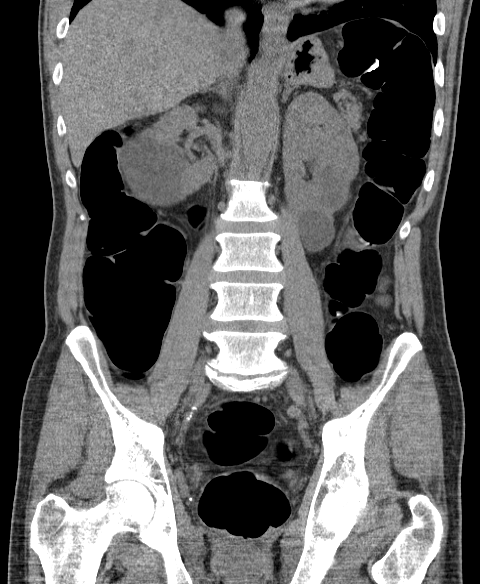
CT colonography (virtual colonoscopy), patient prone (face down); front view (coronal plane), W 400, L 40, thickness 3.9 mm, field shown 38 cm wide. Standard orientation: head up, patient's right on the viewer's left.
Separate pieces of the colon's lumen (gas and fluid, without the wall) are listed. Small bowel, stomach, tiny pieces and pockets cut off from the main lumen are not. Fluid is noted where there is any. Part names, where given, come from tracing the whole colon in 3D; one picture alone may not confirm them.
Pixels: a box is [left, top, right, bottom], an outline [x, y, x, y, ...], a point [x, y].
8 separate pieces of colon lumen.
1. Ascending colon near the cecum, on the patient's right: outline [99, 137, 114, 152, 121, 185, 118, 193, 145, 205, 155, 216, 136, 237, 146, 238, 155, 227, 166, 227, 181, 236, 185, 247, 179, 276, 174, 280, 158, 278, 163, 285, 173, 288, 174, 297, 157, 355, 143, 370, 113, 361, 86, 301, 87, 261, 91, 257, 104, 258, 116, 266, 116, 256, 129, 249, 126, 246, 100, 254, 94, 253, 104, 251, 103, 244, 94, 249, 88, 244, 93, 217, 82, 198, 81, 178, 86, 153]; 6.0 cm wide.
2. Right colic (hepatic) flexure running into the ascending colon, on the patient's right: [107, 132, 120, 144]; 0.6 cm wide.
3. Rectum, near the midline: [199, 473, 289, 536]; 4.2 cm wide.
4. Rectum near the sigmoid colon, near the midline: [209, 404, 273, 463]; 3.1 cm wide.
5. Descending colon, on the patient's left: [327, 251, 378, 305]; 2.9 cm wide.
6. Junction of the sigmoid and descending colon, on the patient's left: [327, 314, 380, 378]; 3.4 cm wide.
7. Descending colon running into the left colic (splenic) flexure, on the patient's left: outline [365, 19, 378, 19, 405, 32, 391, 45, 391, 52, 411, 35, 428, 54, 433, 88, 428, 146, 421, 156, 400, 151, 397, 155, 401, 157, 390, 159, 422, 161, 420, 181, 409, 194, 396, 191, 393, 183, 367, 170, 367, 164, 378, 159, 366, 157, 369, 145, 388, 140, 373, 138, 368, 125, 373, 111, 378, 110, 377, 96, 391, 86, 384, 86, 385, 79, 377, 87, 362, 80, 380, 67, 380, 56, 375, 56, 358, 74, 340, 63, 340, 52, 346, 46, 345, 26]; 4.2 cm wide; gas-filled; some tagged residue lies along the wall.
8. Descending colon, on the patient's left: [354, 184, 401, 242]; 3.3 cm wide.